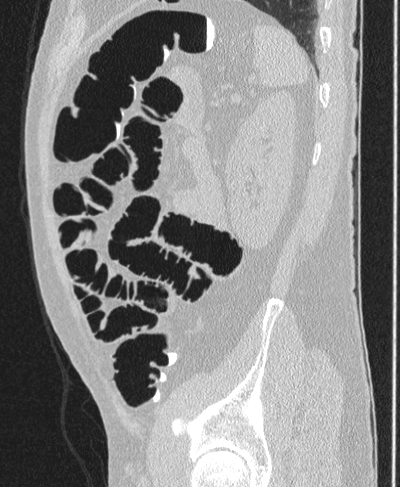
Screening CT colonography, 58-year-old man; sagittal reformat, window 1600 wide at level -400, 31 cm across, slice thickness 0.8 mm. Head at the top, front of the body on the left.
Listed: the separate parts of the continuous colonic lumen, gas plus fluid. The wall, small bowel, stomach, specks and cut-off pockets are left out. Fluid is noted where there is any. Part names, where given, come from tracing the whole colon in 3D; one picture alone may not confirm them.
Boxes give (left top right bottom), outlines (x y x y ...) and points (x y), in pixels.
Position: supine (lying on the back), as the fluid layers on the posterior side.
The plane lies 8 cm left of the midline. Colon lumen: 2 pieces.
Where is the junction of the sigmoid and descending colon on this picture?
(114 335 167 405), 2.6 cm wide, fluid fills about 5%, contrast-tagged, about 560 HU, up to 10 mm deep, fluid at (153 371 165 384) and (150 391 160 399).
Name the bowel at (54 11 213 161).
Left colic (splenic) flexure running into the transverse colon, 3.9 cm wide, a little fluid, tagged (960 HU), up to 7 mm deep, fluid at (205 17 213 49).